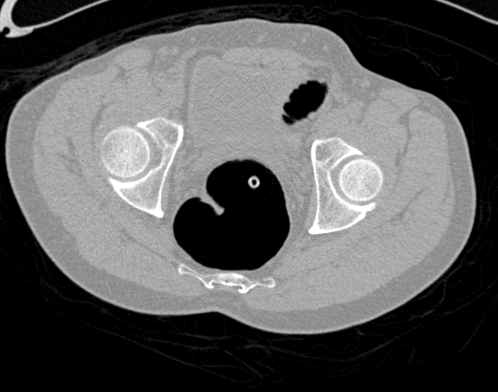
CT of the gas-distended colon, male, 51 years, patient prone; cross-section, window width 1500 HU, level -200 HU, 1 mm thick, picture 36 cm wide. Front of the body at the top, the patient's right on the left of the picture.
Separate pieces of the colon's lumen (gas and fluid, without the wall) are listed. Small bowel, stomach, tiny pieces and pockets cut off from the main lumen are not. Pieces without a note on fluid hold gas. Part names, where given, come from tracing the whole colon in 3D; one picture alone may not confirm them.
Boxes give (left top right bottom), outlines (x y x y ...) and points (x y), in pixels.
Height: about 14 cm below the iliac crests. Colon lumen: 2 pieces.
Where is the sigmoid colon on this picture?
On the patient's left, outline (308 81 315 81 322 86 325 86 324 96 321 102 314 110 309 111 305 116 300 118 293 117 291 119 292 122 285 121 283 116 290 117 284 109 285 104 289 103 291 100 290 95 301 85 306 85), 1.9 cm wide.
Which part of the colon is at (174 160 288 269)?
Rectum, 4.9 cm wide.